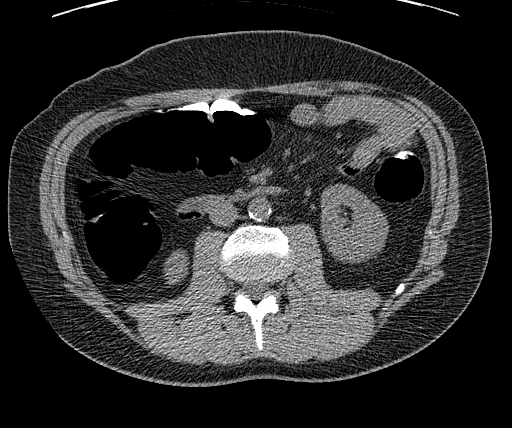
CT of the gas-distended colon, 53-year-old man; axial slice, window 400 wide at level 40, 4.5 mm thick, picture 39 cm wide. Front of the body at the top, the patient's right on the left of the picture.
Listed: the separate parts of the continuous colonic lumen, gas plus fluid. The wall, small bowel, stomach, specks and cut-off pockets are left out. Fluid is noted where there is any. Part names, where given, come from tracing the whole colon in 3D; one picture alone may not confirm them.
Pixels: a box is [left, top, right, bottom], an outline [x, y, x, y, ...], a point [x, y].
Position: prone (face down), as the fluid layers on the front side.
Level: about 7 cm above the top of the iliac crests. Colon lumen: 4 pieces.
1. Loop of colon, on the patient's right: [84, 195, 112, 208]; 0.6 cm wide.
2. Loop of colon, on the patient's right: outline [123, 198, 144, 203, 151, 218, 140, 218, 138, 222, 148, 229, 156, 226, 160, 238, 156, 250, 138, 273, 128, 280, 118, 281, 111, 275, 117, 275, 119, 271, 94, 260, 85, 226, 102, 226, 105, 219, 101, 218, 119, 208, 111, 207, 88, 216, 89, 213]; 4.1 cm wide.
3. Loop of colon, on the patient's right: [91, 100, 269, 175]; 4.2 cm wide; about 10% fluid, tagged bright, near 1190 HU, fluid at [174, 100, 254, 116].
4. Loop of colon, on the patient's left: [376, 152, 422, 200]; 3.1 cm wide; about 5% fluid, tagged bright, near 460 HU, up to 8 mm deep, fluid at [395, 152, 412, 162].